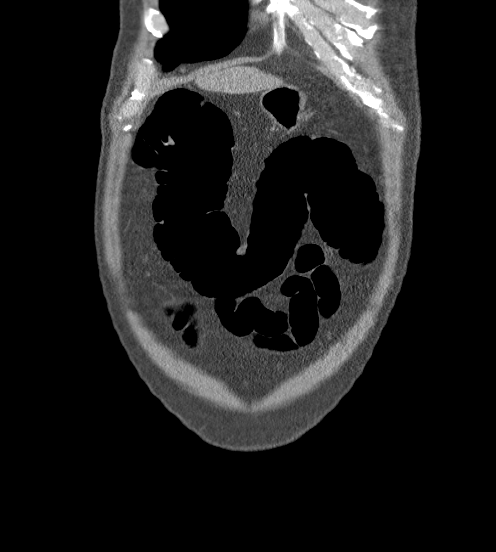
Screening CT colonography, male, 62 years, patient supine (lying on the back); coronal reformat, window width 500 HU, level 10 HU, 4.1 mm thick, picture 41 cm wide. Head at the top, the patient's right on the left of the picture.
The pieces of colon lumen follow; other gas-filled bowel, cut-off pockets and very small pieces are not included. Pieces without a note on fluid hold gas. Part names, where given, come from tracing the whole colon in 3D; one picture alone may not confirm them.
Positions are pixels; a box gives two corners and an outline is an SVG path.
2 separate pieces of colon lumen.
| Part | Side | Place | Width |
| --- | --- | --- | --- |
| ascending colon near the right colic (hepatic) flexure | on the patient's right | outline M138 137L154 153L153 162L145 164L139 162L136 158L135 152Z | 1.4 cm |
| transverse colon running into the right colic (hepatic) flexure | across the midline | outline M176 90L198 95L201 112L208 103L229 125L230 166L221 207L203 214L226 216L238 241L236 257L248 254L267 160L303 137L309 143H341L354 165L349 174L371 180L369 195L375 193L381 205L371 256L354 259L358 251L345 257V242L336 247L325 240L304 190L306 213L277 275L238 294L199 291L193 276L186 279L175 268V256L164 257L155 237L156 226L166 223L156 219L155 201L169 197L159 194L168 182L160 183L157 174L170 170L158 164L177 142L157 130L158 150L140 132L162 96Z | 5.0 cm |